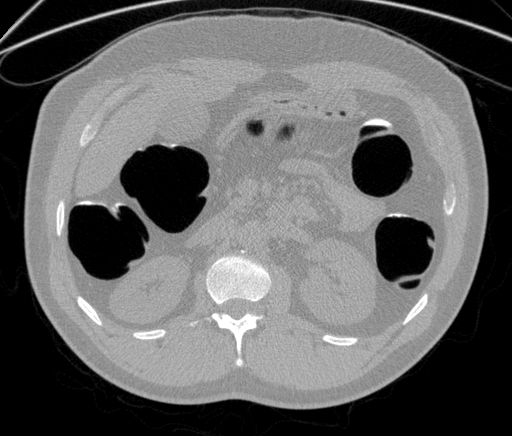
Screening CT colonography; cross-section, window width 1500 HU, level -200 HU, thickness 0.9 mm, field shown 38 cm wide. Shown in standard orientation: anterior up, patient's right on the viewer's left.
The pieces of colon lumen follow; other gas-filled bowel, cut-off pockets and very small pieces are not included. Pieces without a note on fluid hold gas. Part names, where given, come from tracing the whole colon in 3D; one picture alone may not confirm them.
Positions are pixels; a box gives two corners and an outline is an SVG path.
The fluid lies against the front wall of the bowel, so the patient is prone (lying on the front).
Level: about 11 cm above the top of the iliac crests. Colon lumen: 5 pieces.
| Part | Side | Place | Width | Content |
| --- | --- | --- | --- | --- |
| ascending colon near the hepatic flexure | on the patient's right | x1=69 y1=200 x2=147 y2=278 | 4.2 cm | a little fluid, tagged (260 HU), up to 4 mm deep, fluid at x1=75 y1=200 x2=100 y2=205 |
| transverse colon near the hepatic flexure | on the patient's right | x1=121 y1=145 x2=208 y2=232 | 4.9 cm | gas |
| transverse colon | on the patient's left | x1=353 y1=135 x2=411 y2=196 | 4.1 cm | gas |
| transverse colon | on the patient's left | x1=361 y1=118 x2=390 y2=134 | 0.9 cm | 65% of it is fluid, tagged bright, near 690 HU, up to 7 mm deep, fluid at x1=364 y1=118 x2=390 y2=127 |
| descending colon | on the patient's left | x1=376 y1=213 x2=433 y2=279 | 3.8 cm | a little fluid, contrast-tagged, about 280 HU, up to 4 mm deep, fluid at x1=388 y1=213 x2=406 y2=217 |